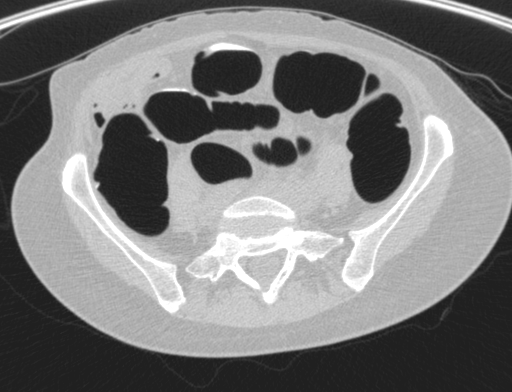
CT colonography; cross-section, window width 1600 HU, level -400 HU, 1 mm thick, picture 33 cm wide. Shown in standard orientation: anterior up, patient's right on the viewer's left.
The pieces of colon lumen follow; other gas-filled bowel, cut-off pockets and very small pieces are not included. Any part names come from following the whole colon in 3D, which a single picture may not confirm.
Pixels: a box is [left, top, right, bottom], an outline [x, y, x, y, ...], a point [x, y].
Patient prone (lying on the front): fluid settles along the front wall.
The slice lies about 2 cm below the iliac crests. The open lumen of the colon shows in 8 places.
Cecum-ascending junction, on the patient's right, at [95, 114, 168, 234]: 4.3 cm wide, filled with gas. Sigmoid colon, on the patient's right, at outline [167, 92, 198, 97, 210, 112, 213, 111, 213, 102, 269, 106, 276, 109, 277, 120, 267, 127, 259, 124, 248, 129, 216, 127, 189, 141, 178, 142, 165, 136, 145, 112, 152, 96]: 3.1 cm wide, gas-filled; some tagged residue lies along the wall. Sigmoid colon, on the patient's right, at [192, 143, 250, 182]: 2.4 cm wide, filled with gas. Transverse colon, near the midline, at [193, 44, 260, 95]: 3.1 cm wide, about 10% fluid, tagged bright, near 560 HU, up to 7 mm deep, fluid at [206, 44, 251, 54]. Sigmoid colon, near the midline, at outline [276, 139, 290, 142, 295, 150, 296, 155, 292, 161, 279, 164, 273, 161, 267, 161, 264, 158, 258, 156, 255, 151, 256, 147, 260, 145, 263, 148, 266, 147, 270, 151, 272, 148, 272, 143]: 1.5 cm wide, gas-filled, no fluid. Transverse colon, on the patient's left, at [274, 52, 364, 116]: 3.8 cm wide, gas-filled, no fluid. Sigmoid-descending junction, on the patient's left, at [347, 95, 409, 201]: 3.6 cm wide, gas only. Transverse colon, on the patient's left, at [366, 75, 377, 92]: 0.7 cm wide, no fluid.